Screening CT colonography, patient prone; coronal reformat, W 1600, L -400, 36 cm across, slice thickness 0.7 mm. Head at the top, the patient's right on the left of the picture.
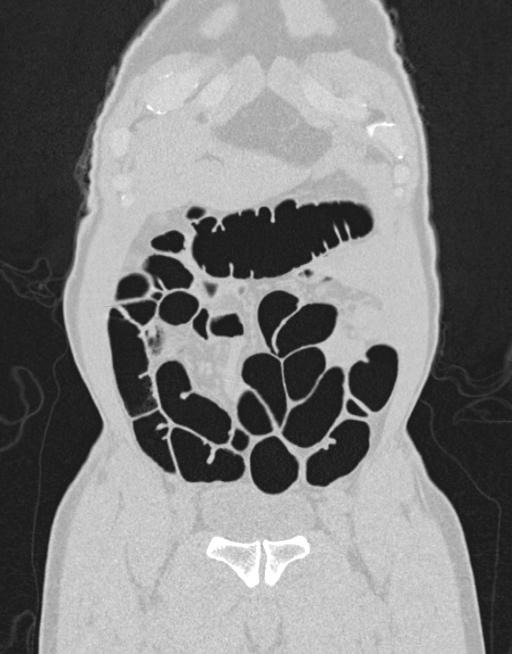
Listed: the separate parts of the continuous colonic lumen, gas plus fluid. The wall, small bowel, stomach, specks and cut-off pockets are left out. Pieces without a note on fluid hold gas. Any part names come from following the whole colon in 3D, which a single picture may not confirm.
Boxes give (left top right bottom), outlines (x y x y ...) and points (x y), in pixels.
Colon lumen: 8 pieces.
Colonic loop, on the patient's right, at (117 275 147 298): 1.5 cm wide. Colonic loop, on the patient's right, at (188 208 203 217): 0.7 cm wide. Colonic loop, across the midline, at outline (287 200 292 200 296 209 351 202 366 210 371 228 353 238 344 220 345 240 333 223 336 245 329 247 323 239 324 252 316 255 311 250 309 261 273 277 255 278 252 269 248 277 234 277 232 262 228 263 228 274 219 277 207 272 203 263 199 265 193 255 198 233 192 223 197 225 212 217 215 223 210 231 216 232 218 226 224 231 225 217 240 216 246 210 258 216 262 207 269 210 269 221 274 223 275 209): 3.8 cm wide. Colonic loop, near the midline, at (238 391 271 433): 1.9 cm wide. Colonic loop, near the midline, at (251 437 297 493): 3.1 cm wide. Colonic loop, on the patient's left, at outline (347 420 360 421 367 425 368 446 364 455 350 471 326 485 311 484 307 479 309 458 320 449 327 450 329 445 335 445 337 440 330 434): 2.2 cm wide. Colonic loop, on the patient's left, at (347 400 365 415): 0.7 cm wide. Colonic loop, on the patient's left, at (349 346 396 411): 2.8 cm wide.